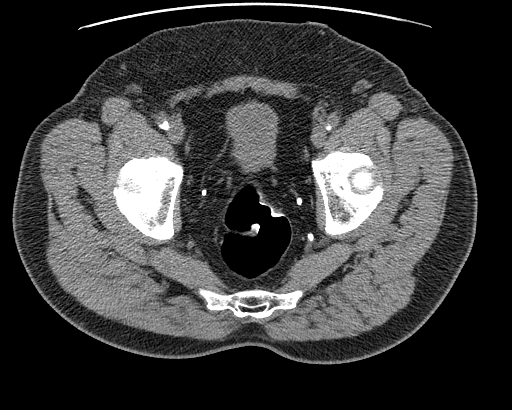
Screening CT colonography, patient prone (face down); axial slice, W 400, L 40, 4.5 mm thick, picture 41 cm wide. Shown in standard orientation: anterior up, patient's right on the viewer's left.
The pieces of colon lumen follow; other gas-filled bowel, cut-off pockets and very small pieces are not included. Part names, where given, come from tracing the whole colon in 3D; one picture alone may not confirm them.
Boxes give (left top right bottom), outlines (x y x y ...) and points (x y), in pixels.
Height: about 11 cm below the top of the iliac crests. One piece of colon lumen.
Rectum near the sigmoid colon, near the midline, at outline (246 191 256 197 259 205 268 208 270 216 271 213 282 214 289 228 288 242 277 258 253 275 246 275 232 267 223 249 230 236 254 242 258 238 261 228 259 220 241 228 229 226 226 220 234 202 240 196 246 196): 2.7 cm wide, a little fluid, tagged bright, near 570 HU, up to 5 mm deep, fluid at (271 213 282 218).
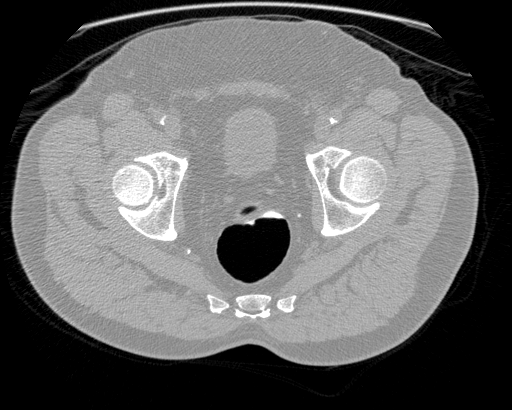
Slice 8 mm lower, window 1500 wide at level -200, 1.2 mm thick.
One piece of colon lumen.
Rectum, near the midline, at (217 211 289 282): 4.4 cm wide, about 5% fluid, tagged (590 HU), up to 7 mm deep, fluid at (260 211 283 219).
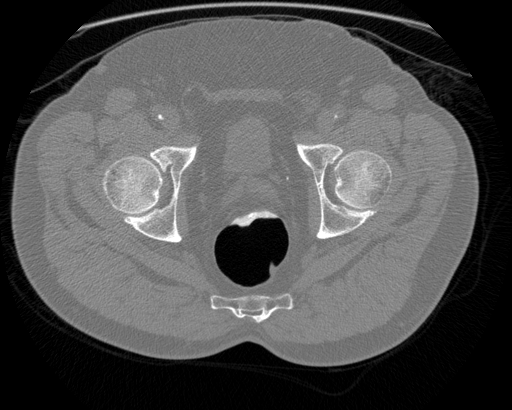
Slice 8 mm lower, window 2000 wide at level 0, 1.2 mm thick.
One piece of colon lumen.
Rectum, near the midline, at (215 210 287 285): 4.5 cm wide, 10% of it is fluid, tagged bright, near 630 HU, fluid at (230 210 277 228).